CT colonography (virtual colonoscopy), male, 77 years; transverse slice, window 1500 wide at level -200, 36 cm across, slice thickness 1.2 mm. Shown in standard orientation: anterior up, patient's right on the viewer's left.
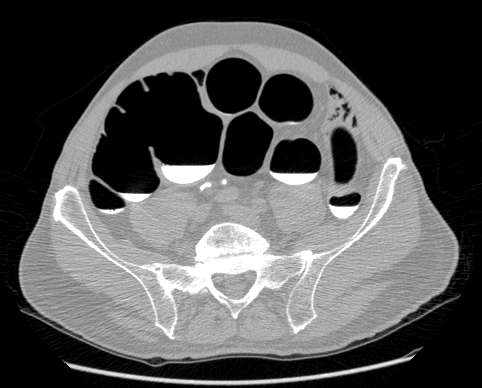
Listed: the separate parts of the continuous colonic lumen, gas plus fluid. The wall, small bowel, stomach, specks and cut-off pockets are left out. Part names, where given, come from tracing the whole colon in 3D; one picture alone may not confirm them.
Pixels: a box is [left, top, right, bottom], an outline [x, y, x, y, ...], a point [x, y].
Patient supine: fluid settles along the posterior wall.
Level: about 4 cm below the top of the iliac crests. The open lumen of the colon shows in 8 places.
1. Ascending colon, on the patient's right: outline [92, 180, 99, 183, 122, 200, 124, 205, 121, 207, 122, 209, 120, 211, 115, 213, 106, 213, 100, 211, 100, 209, 93, 202, 91, 196, 89, 186]; 1.6 cm wide; fluid fills about 15%, contrast-tagged, about 600 HU, up to 5 mm deep, fluid at [100, 207, 122, 213].
2. Cecum near the ascending colon, on the patient's right: [92, 72, 222, 201]; 4.9 cm wide; fluid fills about 10%, tagged (1140 HU), up to 16 mm deep, fluid at [162, 163, 213, 183] and [120, 188, 149, 201].
3. Sigmoid colon, near the midline: [206, 58, 260, 112]; 3.8 cm wide; gas-filled, no fluid.
4. Sigmoid colon, near the midline: [223, 112, 272, 175]; 3.2 cm wide; no fluid.
5. Sigmoid colon, on the patient's left: [259, 74, 312, 121]; 3.4 cm wide; filled with gas.
6. Sigmoid colon, on the patient's left: [270, 139, 320, 184]; 3.2 cm wide; fluid fills about 25%, tagged bright, near 1080 HU, up to 11 mm deep, fluid at [271, 170, 316, 184].
7. Sigmoid colon near the descending colon, on the patient's left: [330, 193, 360, 217]; 1.5 cm wide; fluid fills about 55%, tagged bright, near 1070 HU, up to 11 mm deep, fluid at [330, 203, 357, 217].
8. Sigmoid colon, on the patient's left: [332, 129, 356, 182]; 1.7 cm wide; no fluid.